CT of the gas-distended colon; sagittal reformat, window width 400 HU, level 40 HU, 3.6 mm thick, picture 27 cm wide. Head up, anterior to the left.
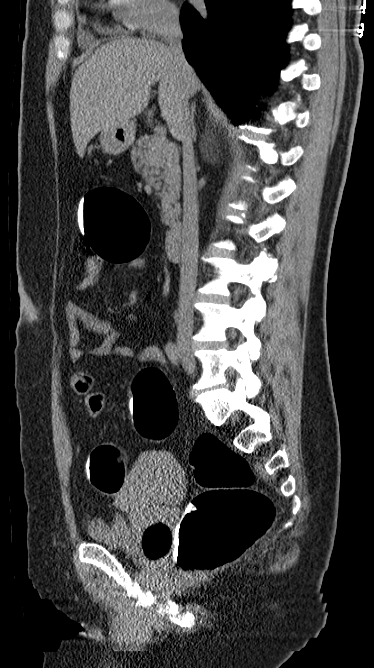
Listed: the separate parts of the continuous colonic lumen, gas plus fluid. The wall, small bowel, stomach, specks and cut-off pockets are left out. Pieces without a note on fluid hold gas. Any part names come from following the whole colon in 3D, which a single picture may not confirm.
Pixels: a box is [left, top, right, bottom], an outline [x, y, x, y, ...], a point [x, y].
The fluid lies against the anterior wall of the bowel, so the patient is prone (face down).
The plane lies 2 cm right of the midline. 5 separate pieces of colon lumen.
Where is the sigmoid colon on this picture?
[90, 446, 122, 491], 2.0 cm wide, gas-filled; some tagged residue lies along the wall; [133, 369, 177, 437], 3.1 cm wide, gas-filled; some tagged residue lies along the wall.
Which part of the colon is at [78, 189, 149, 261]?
Transverse colon, 4.4 cm wide, fluid fills about 5%, contrast-tagged, about 960 HU, up to 5 mm deep, fluid at [78, 199, 84, 231].
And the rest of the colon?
Rectum, [173, 491, 273, 567], 4.5 cm wide, about 5% fluid, contrast-tagged, about 720 HU, up to 6 mm deep, fluid at [173, 525, 181, 560].
Rectosigmoid region, [191, 436, 251, 485], 2.8 cm wide.